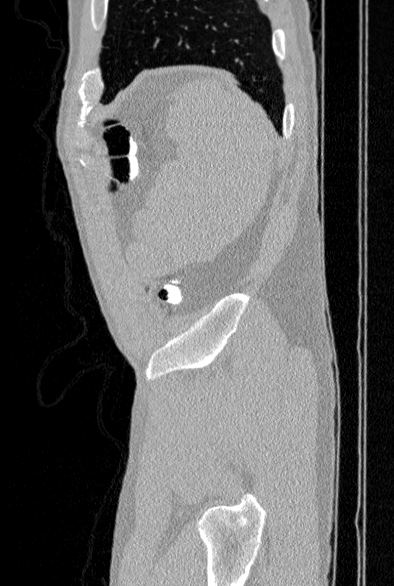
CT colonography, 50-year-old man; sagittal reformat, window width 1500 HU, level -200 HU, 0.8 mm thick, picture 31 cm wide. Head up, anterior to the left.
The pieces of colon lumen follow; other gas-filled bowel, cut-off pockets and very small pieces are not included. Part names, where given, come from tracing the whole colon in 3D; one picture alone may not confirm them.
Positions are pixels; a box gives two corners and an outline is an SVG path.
The fluid lies against the posterior wall of the bowel, so the patient is supine (face up).
The plane lies 14 cm left of the midline. The open lumen of the colon shows in 2 places.
1. Loop of colon: x1=104 y1=126 x2=137 y2=181; 1.9 cm wide; about 25% fluid, tagged bright, near 990 HU, up to 9 mm deep, fluid at x1=127 y1=137 x2=137 y2=179.
2. Loop of colon: x1=159 y1=287 x2=181 y2=300; 1.1 cm wide; fluid fills about 80%, tagged bright, near 1060 HU, up to 13 mm deep, fluid at x1=165 y1=287 x2=181 y2=300.